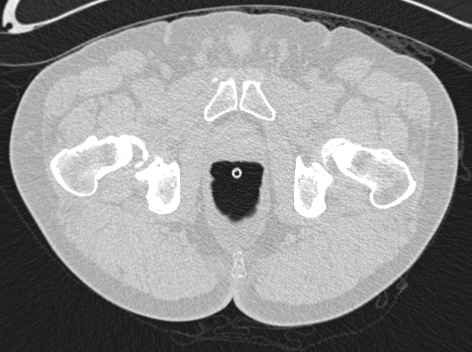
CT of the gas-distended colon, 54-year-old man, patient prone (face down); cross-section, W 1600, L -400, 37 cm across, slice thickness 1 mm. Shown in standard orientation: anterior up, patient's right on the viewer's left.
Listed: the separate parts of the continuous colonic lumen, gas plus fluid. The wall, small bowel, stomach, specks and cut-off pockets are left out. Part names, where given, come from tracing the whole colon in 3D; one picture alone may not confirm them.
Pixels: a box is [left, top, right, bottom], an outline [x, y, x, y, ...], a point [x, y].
Level: about 16 cm below the top of the iliac crests. One piece of colon lumen.
1. Rectum, near the midline: [211, 161, 262, 219]; 3.5 cm wide; gas only.